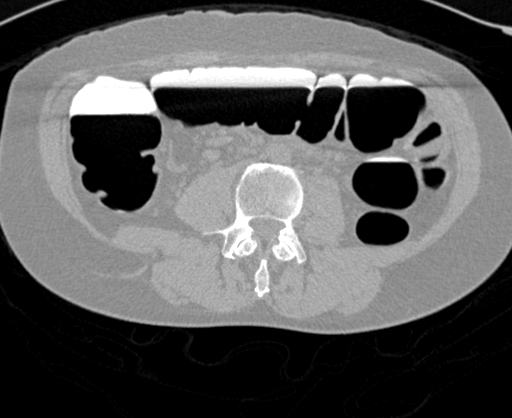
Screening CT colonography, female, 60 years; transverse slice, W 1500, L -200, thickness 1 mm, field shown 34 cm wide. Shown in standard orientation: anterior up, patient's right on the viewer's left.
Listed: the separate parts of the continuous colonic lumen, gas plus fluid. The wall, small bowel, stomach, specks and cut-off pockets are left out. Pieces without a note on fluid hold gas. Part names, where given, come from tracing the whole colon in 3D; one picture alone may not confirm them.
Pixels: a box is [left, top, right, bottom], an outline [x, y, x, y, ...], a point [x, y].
Position: prone (lying on the front), as the fluid layers on the front side.
The slice lies about 2 cm above the top of the iliac crests. Colon lumen: 7 pieces.
| Part | Side | Place | Width | Content |
| --- | --- | --- | --- | --- |
| loop of colon | on the patient's right | [70, 76, 160, 210] | 5.5 cm | 30% of it is fluid, tagged (730 HU), up to 28 mm deep, fluid at [70, 76, 154, 117] |
| loop of colon | across the midline | outline [249, 66, 302, 68, 317, 77, 338, 73, 346, 80, 357, 74, 400, 79, 411, 83, 424, 102, 403, 135, 394, 137, 385, 148, 363, 151, 350, 137, 347, 90, 342, 93, 331, 127, 321, 139, 310, 142, 297, 133, 300, 119, 294, 121, 289, 133, 269, 133, 256, 120, 251, 124, 243, 120, 236, 124, 216, 120, 189, 124, 161, 110, 151, 85, 152, 78, 164, 71] | 4.2 cm | fluid fills about 30%, contrast-tagged, about 550 HU, up to 18 mm deep, fluid at [151, 66, 413, 92] |
| loop of colon | on the patient's left | [335, 115, 343, 139] | 0.6 cm | gas |
| loop of colon | on the patient's left | [353, 157, 416, 208] | 3.3 cm | 10% of it is fluid, contrast-tagged, about 500 HU, up to 4 mm deep, fluid at [366, 157, 406, 162] |
| loop of colon | on the patient's left | [357, 212, 407, 244] | 2.1 cm | gas |
| loop of colon | on the patient's left | [414, 123, 439, 145] | 0.8 cm | gas |
| loop of colon | on the patient's left | [423, 169, 444, 186] | 1.1 cm | gas |
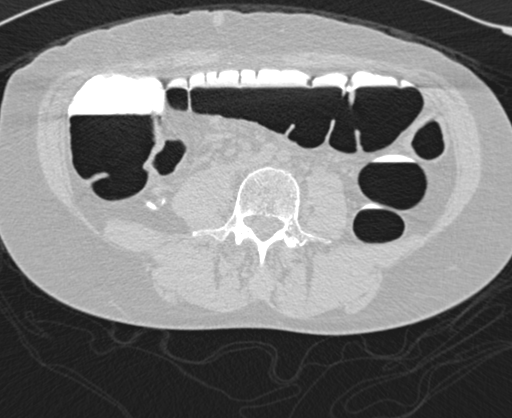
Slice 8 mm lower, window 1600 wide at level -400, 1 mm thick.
The open lumen of the colon shows in 5 places.
| Part | Side | Place | Width | Content |
| --- | --- | --- | --- | --- |
| loop of colon | on the patient's right | [69, 74, 161, 199] | 5.3 cm | fluid fills about 35%, contrast-tagged, about 720 HU, up to 28 mm deep, fluid at [69, 74, 161, 116] |
| loop of colon | across the midline | outline [230, 69, 297, 70, 310, 77, 341, 73, 348, 78, 364, 71, 409, 82, 419, 93, 422, 105, 411, 122, 383, 147, 364, 150, 361, 132, 355, 128, 355, 150, 347, 152, 330, 144, 334, 118, 329, 121, 322, 142, 307, 147, 289, 138, 295, 128, 293, 122, 279, 132, 256, 120, 198, 112, 192, 107, 189, 90, 184, 109, 170, 104, 167, 91, 173, 80] | 4.1 cm | about 25% fluid, tagged bright, near 510 HU, up to 17 mm deep, fluid at [168, 69, 412, 94] |
| loop of colon | on the patient's left | [354, 210, 403, 241] | 2.1 cm | gas, with bright residue at its wall |
| loop of colon | on the patient's left | [359, 155, 425, 208] | 3.4 cm | 10% of it is fluid, contrast-tagged, about 700 HU, up to 6 mm deep, fluid at [372, 155, 414, 163] |
| loop of colon | on the patient's left | [412, 122, 443, 158] | 1.9 cm | gas |
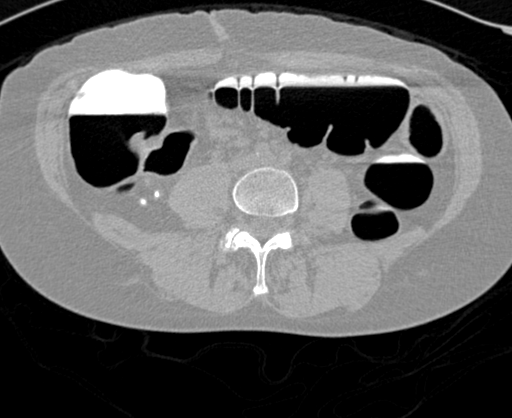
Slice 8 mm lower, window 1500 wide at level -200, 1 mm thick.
5 separate pieces of colon lumen.
| Part | Side | Place | Width | Content |
| --- | --- | --- | --- | --- |
| loop of colon | on the patient's right | [69, 70, 165, 186] | 4.6 cm | 45% of it is fluid, tagged bright, near 740 HU, up to 31 mm deep, fluid at [69, 70, 165, 116] |
| loop of colon | on the patient's left | [215, 72, 408, 154] | 4.2 cm | about 25% fluid, contrast-tagged, about 500 HU, up to 15 mm deep, fluid at [215, 72, 406, 94] |
| loop of colon | on the patient's left | [352, 212, 397, 239] | 1.7 cm | gas |
| loop of colon | on the patient's left | [365, 154, 432, 208] | 3.5 cm | fluid fills about 15%, contrast-tagged, about 650 HU, up to 7 mm deep, fluid at [374, 154, 424, 164] |
| loop of colon | on the patient's left | [410, 106, 441, 156] | 2.0 cm | gas |